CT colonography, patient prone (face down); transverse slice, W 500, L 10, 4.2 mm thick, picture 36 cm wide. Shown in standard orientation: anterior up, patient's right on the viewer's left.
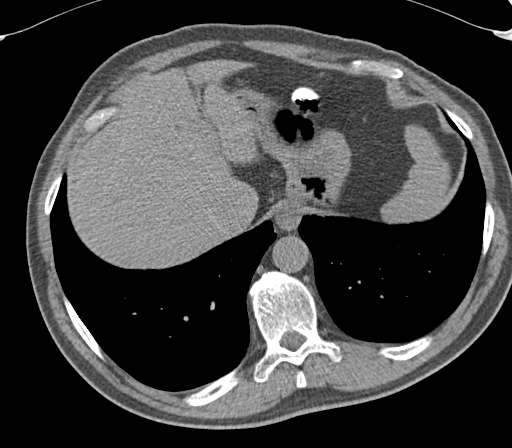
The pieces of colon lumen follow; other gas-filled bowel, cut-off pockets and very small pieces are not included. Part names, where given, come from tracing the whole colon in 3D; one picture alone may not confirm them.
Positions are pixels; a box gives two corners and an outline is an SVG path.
The slice lies about 20 cm above the iliac crests. 2 separate pieces of colon lumen.
1. Colonic loop, near the midline: x1=280 y1=114 x2=294 y2=136; 1.0 cm wide; no fluid.
2. Colonic loop, near the midline: x1=295 y1=89 x2=316 y2=103; 0.8 cm wide; filled with fluid, contrast-tagged, about 940 HU.
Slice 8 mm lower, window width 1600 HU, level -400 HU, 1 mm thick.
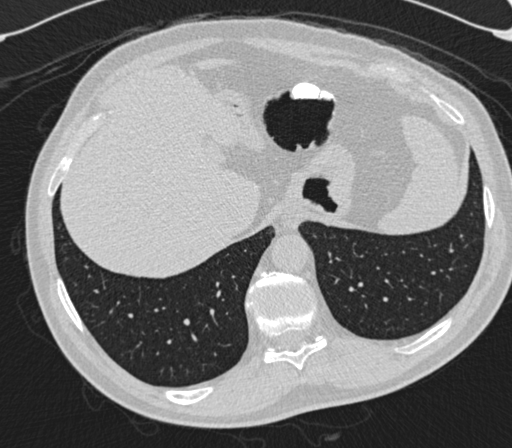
One piece of colon lumen.
1. Colonic loop, near the midline: x1=264 y1=82 x2=333 y2=150; 3.5 cm wide; about 15% fluid, contrast-tagged, about 1030 HU, up to 14 mm deep, fluid at x1=292 y1=82 x2=332 y2=101.
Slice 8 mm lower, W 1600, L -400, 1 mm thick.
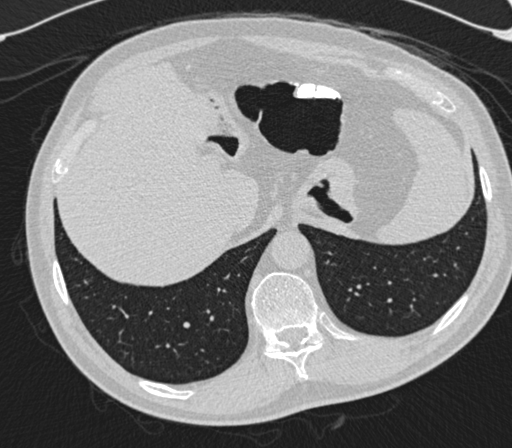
The open lumen of the colon shows in one place.
1. Colonic loop, near the midline: x1=235 y1=82 x2=341 y2=154; 4.1 cm wide; fluid fills about 10%, tagged bright, near 1020 HU, up to 12 mm deep, fluid at x1=296 y1=83 x2=339 y2=99.